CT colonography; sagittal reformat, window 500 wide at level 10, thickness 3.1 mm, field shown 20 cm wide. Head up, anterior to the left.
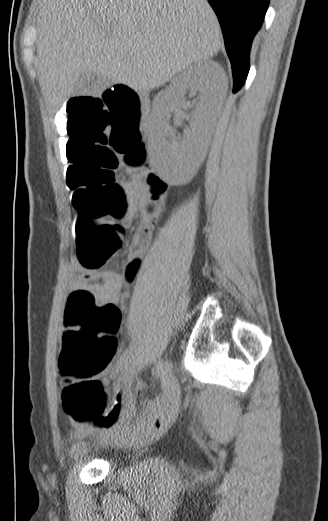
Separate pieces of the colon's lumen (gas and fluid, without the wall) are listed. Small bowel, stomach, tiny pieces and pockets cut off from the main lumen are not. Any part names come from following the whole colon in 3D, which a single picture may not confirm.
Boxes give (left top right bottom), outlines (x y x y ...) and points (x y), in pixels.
The fluid lies against the front wall of the bowel, so the patient is prone.
The plane lies 5 cm right of the midline. The open lumen of the colon shows in 6 places.
1. Transverse colon running into the hepatic flexure: outline (118 86 127 87 136 96 140 137 126 150 117 150 111 144 113 124 107 122 100 131 105 142 92 142 95 147 106 148 116 160 115 167 98 166 102 172 113 174 112 181 99 185 115 184 124 204 119 215 110 211 92 215 73 204 74 193 79 189 86 191 89 186 80 183 72 188 63 176 65 164 59 141 63 136 58 131 56 115 64 104 71 107 70 100 83 97 99 100 100 109 109 115 112 110 104 96); 2.7 cm wide; fluid fills about 10%, tagged (820 HU), up to 10 mm deep, fluid at (56 105 71 173).
2. Cecum near the ascending colon: (60 291 120 374); 2.5 cm wide; gas-filled, no fluid.
3. Cecum: (63 381 102 418); 2.1 cm wide; no fluid.
4. Transverse colon: outline (78 220 86 221 88 229 107 225 120 242 116 244 111 254 96 267 87 267 79 259 77 237 72 231 73 223 76 223); 2.1 cm wide; gas-filled, no fluid.
5. Cecum: (103 405 117 425); 0.5 cm wide; no fluid.
6. Hepatic flexure running into the ascending colon: (126 145 143 163); 0.8 cm wide; filled with gas.